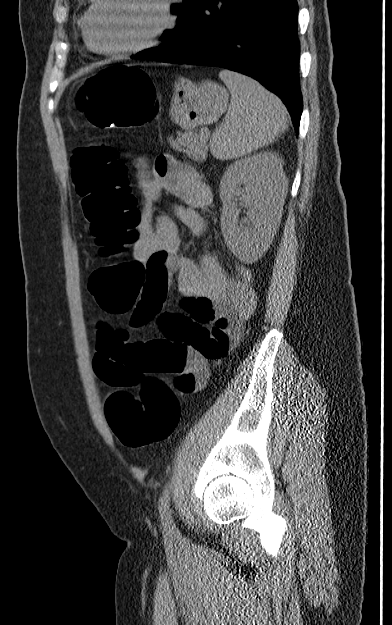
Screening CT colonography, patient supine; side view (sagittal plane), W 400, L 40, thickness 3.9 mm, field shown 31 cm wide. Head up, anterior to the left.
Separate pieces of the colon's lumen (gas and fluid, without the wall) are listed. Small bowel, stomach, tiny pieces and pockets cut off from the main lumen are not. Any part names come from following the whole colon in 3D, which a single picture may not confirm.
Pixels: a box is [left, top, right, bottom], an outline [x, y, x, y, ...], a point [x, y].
The plane lies 7 cm left of the midline. 4 separate pieces of colon lumen.
1. Transverse colon: outline [102, 147, 116, 155, 107, 159, 105, 165, 120, 161, 125, 166, 121, 174, 125, 175, 127, 183, 115, 183, 113, 189, 118, 191, 128, 187, 127, 195, 135, 200, 133, 206, 126, 206, 121, 213, 136, 210, 138, 214, 134, 226, 124, 229, 126, 233, 135, 233, 135, 237, 123, 241, 110, 253, 104, 252, 111, 245, 99, 244, 98, 239, 108, 238, 111, 234, 94, 235, 91, 230, 94, 222, 85, 214, 83, 200, 94, 191, 80, 194, 72, 174, 73, 169, 82, 167, 72, 164, 77, 150]; 2.7 cm wide; gas-filled, no fluid.
2. Splenic flexure running into the transverse colon: [86, 67, 154, 126]; 3.7 cm wide; gas only.
3. Transverse colon: [89, 264, 138, 311]; 3.2 cm wide; gas only.
4. Sigmoid colon near the descending colon: [105, 384, 179, 445]; 2.7 cm wide; gas only.